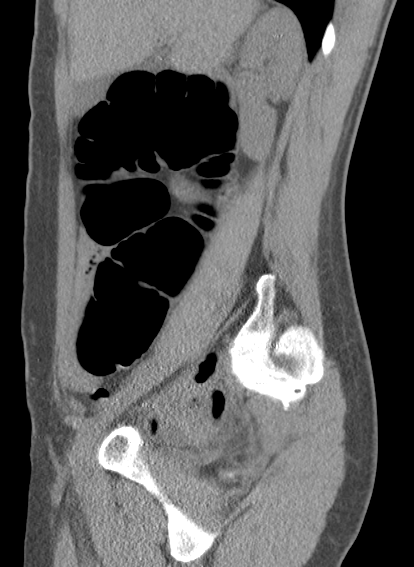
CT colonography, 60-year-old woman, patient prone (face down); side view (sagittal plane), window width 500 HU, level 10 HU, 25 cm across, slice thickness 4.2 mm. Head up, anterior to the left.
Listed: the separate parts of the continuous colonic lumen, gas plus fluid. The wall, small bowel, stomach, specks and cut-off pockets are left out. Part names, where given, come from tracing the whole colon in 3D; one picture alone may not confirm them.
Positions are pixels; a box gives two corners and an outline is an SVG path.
The plane lies 4 cm right of the midline. The open lumen of the colon shows in 5 places.
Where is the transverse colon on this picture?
Transverse colon running into the right colic (hepatic) flexure, x1=77 y1=71 x2=236 y2=176, 3.7 cm wide, filled with gas; x1=82 y1=180 x2=167 y2=243, 2.9 cm wide, gas-filled, no fluid.
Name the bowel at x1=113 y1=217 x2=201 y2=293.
Stretch from the ascending colon to the cecum, 3.0 cm wide, no fluid.
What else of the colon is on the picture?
Cecum, outline M106 260L129 273L138 290L155 292L166 307L145 349L128 363L110 358L112 370L94 373L82 362L79 342L90 304L99 302L96 280L100 265Z, 3.9 cm wide, gas only.
Ascending colon near the right colic (hepatic) flexure, x1=201 y1=155 x2=230 y2=175, 0.7 cm wide, gas-filled, no fluid.